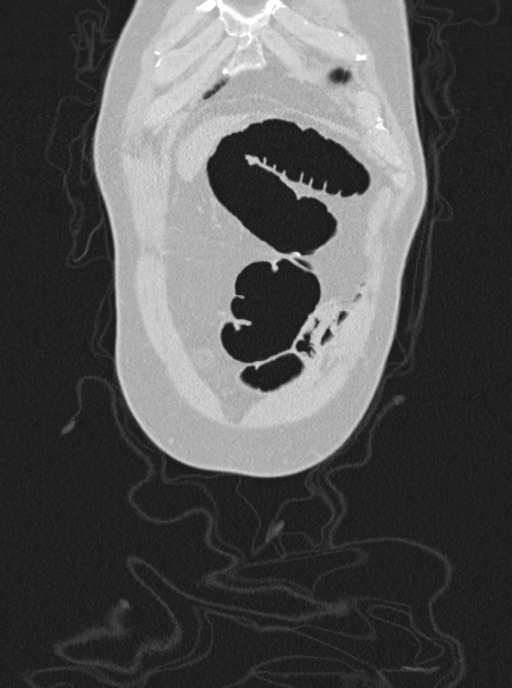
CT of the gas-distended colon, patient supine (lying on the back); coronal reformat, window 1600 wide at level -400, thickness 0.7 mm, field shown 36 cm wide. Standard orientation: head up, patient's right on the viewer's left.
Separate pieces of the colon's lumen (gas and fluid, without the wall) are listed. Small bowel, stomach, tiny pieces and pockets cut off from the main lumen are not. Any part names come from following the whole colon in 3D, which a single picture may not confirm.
In pixels: boxes by their left, top, right and bottom edges, outlines as x,y pairs in turn, points as (x, y).
Colon lumen: 2 pieces.
Transverse colon, across the midline, at outline (273,119,293,123,302,132,311,128,324,140,340,145,368,176,368,184,361,193,342,195,340,189,330,193,326,191,326,180,321,189,315,189,312,176,307,183,303,181,303,170,294,181,284,168,280,172,274,162,272,166,266,164,265,156,261,161,258,156,244,154,249,166,270,171,290,188,297,200,311,198,321,202,335,220,332,234,310,253,279,251,260,239,218,199,209,180,208,161,224,137): 4.0 cm wide, gas only. Transverse colon, near the midline, at (l=221, t=259, r=319, b=361): 4.5 cm wide, gas only.